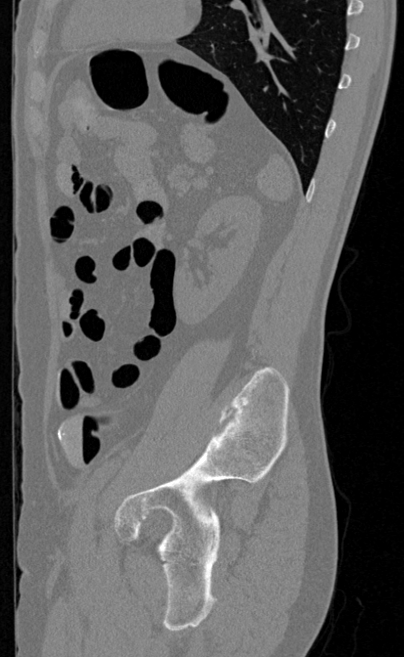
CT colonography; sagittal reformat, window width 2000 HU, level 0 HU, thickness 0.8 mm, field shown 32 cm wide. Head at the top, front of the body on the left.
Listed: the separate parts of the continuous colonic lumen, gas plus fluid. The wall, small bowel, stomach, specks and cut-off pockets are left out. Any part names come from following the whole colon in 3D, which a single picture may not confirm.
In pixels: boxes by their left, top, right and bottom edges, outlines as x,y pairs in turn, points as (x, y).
Patient prone: fluid settles along the front wall.
The plane lies 5 cm left of the midline. The open lumen of the colon shows in 4 places.
| Part | Place | Width | Content |
| --- | --- | --- | --- |
| colon | (l=56, t=369, r=78, b=407) | 1.7 cm | 10% of it is fluid, up to 5 mm deep, fluid at (l=56, t=387, r=61, b=401) |
| colon | (l=57, t=415, r=99, b=465) | 2.5 cm | about 65% fluid, about 170 HU, up to 23 mm deep, fluid at (l=57, t=415, r=85, b=465) |
| colon | (l=90, t=50, r=147, b=108) | 4.0 cm | gas-filled, no fluid |
| colon | outline (168,60,197,69,222,84,227,101,223,113,216,120,208,121,206,117,209,113,206,110,201,113,184,110,167,95,160,81,159,65) | 3.3 cm | gas-filled, no fluid |